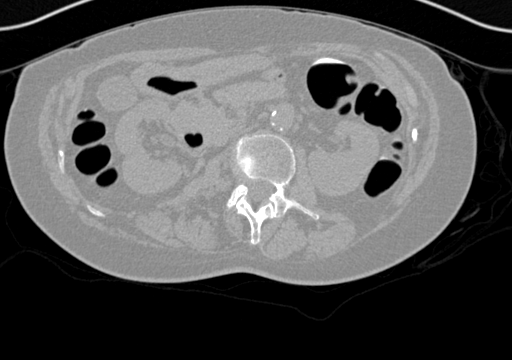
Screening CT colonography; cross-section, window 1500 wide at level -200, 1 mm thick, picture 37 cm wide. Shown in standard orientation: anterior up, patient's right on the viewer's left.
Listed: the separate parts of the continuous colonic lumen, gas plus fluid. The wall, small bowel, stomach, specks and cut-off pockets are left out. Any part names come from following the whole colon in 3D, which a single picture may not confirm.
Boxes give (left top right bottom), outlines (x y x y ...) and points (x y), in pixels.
Patient prone (lying on the front): fluid settles along the front wall.
Height: about 8 cm above the iliac crests. 7 separate pieces of colon lumen.
1. Right colic (hepatic) flexure, on the patient's right: (72 121 104 144); 1.4 cm wide; gas-filled, no fluid.
2. Right colic (hepatic) flexure, on the patient's right: (76 146 109 173); 1.8 cm wide; gas only.
3. Right colic (hepatic) flexure, on the patient's right: (78 111 93 118); 0.5 cm wide; gas only.
4. Right colic (hepatic) flexure, on the patient's right: (97 169 116 185); 0.9 cm wide; filled with gas.
5. Splenic flexure, on the patient's left: (307 58 355 107); 2.7 cm wide; 10% of it is fluid, tagged (670 HU), up to 6 mm deep, fluid at (314 58 343 65).
6. Descending colon running into the splenic flexure, on the patient's left: outline (369 84 377 86 373 93 376 97 382 90 387 90 393 96 395 100 394 105 400 116 399 123 393 130 389 131 381 125 367 121 363 111 356 112 355 106 358 95); 2.1 cm wide; gas-filled, no fluid.
7. Descending colon, on the patient's left: (365 161 400 195); 1.8 cm wide; gas only.